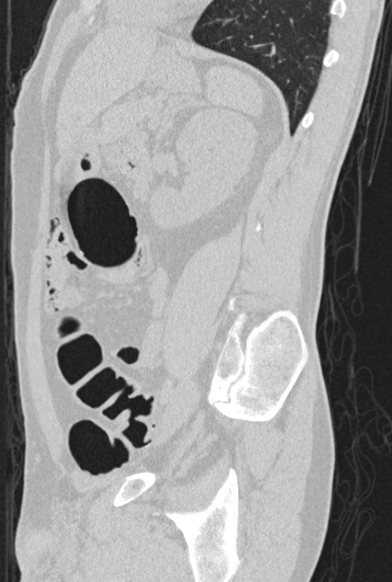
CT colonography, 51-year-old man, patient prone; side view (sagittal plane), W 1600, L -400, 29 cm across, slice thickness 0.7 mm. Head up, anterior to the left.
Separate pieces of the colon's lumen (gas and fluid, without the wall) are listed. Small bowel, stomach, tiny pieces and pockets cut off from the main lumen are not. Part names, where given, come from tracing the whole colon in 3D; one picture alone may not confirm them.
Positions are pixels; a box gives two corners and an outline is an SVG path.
The plane lies 5 cm left of the midline. The open lumen of the colon shows in 5 places.
Sigmoid colon at x1=58 y1=334 x2=101 y2=384: 2.5 cm wide, gas-filled, no fluid. Sigmoid colon at x1=60 y1=319 x2=77 y2=334: 0.9 cm wide, gas only. Transverse colon at x1=68 y1=179 x2=136 y2=265: 4.3 cm wide, filled with gas. Sigmoid colon at x1=69 y1=421 x2=127 y2=474: 2.8 cm wide, gas-filled, no fluid. Sigmoid colon at outline M105 368L112 370L115 379L121 377L125 384L131 387L132 390L127 395L129 399L141 396L146 401L152 398L148 413H139L133 418L145 425L146 431L142 442L147 443L135 446L123 433L130 425L129 408L121 410L112 419L103 413L122 394L123 387L113 392L96 407L88 405L77 395L79 389Z: 1.8 cm wide, filled with gas.